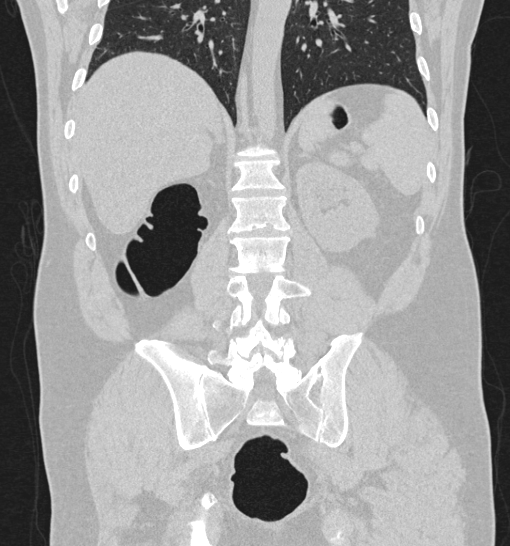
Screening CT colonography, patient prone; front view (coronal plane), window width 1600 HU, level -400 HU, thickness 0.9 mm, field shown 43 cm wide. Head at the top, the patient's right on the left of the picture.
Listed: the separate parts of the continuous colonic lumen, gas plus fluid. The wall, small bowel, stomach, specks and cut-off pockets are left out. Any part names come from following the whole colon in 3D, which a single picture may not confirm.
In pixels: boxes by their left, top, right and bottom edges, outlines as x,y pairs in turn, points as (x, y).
The open lumen of the colon shows in 3 places.
| Part | Side | Place | Width | Content |
| --- | --- | --- | --- | --- |
| cecum near the ascending colon | on the patient's right | outline (119,263,123,263,137,292,130,293,121,288,119,285,116,274) | 1.2 cm | gas-filled, no fluid |
| ascending colon near the cecum | on the patient's right | outline (179,184,195,190,199,204,196,213,206,219,206,225,196,228,200,236,187,270,171,287,150,295,131,269,127,248,132,241,144,241,138,234,142,225,153,229,146,218,154,215,151,208,156,195) | 4.5 cm | filled with gas |
| rectum | near the midline | (l=231, t=436, r=306, b=521) | 5.5 cm | gas-filled, no fluid |